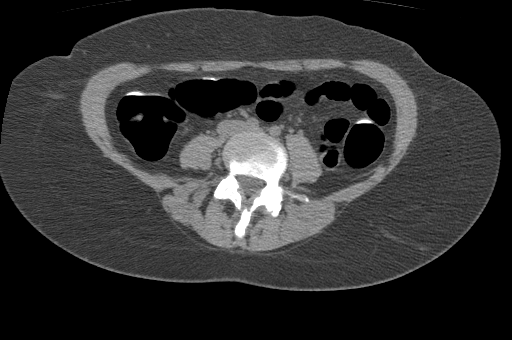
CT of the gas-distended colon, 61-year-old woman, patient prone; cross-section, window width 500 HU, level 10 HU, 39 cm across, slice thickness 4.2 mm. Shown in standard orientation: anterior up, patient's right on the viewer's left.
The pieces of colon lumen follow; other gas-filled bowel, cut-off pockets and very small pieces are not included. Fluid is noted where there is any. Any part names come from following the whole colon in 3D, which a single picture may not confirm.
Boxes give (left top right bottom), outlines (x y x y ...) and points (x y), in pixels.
The slice lies about 1 cm above the top of the iliac crests. 3 separate pieces of colon lumen.
1. Ascending colon near the cecum, on the patient's right: outline (126 97 162 99 182 113 182 117 176 119 162 111 159 112 160 120 166 127 175 127 160 157 150 159 141 156 124 133 122 127 124 125 138 126 147 112 143 107 119 117 120 104); 2.7 cm wide; gas, with bright residue at its wall.
2. Transverse colon, on the patient's right: (177 80 255 113); 2.4 cm wide.
3. Descending colon, on the patient's left: (345 119 381 165); 2.6 cm wide; about 5% fluid, tagged bright, near 460 HU, up to 4 mm deep, fluid at (358 119 370 123).
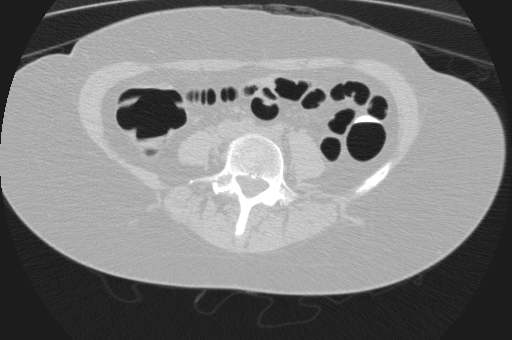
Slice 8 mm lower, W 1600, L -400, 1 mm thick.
Colon lumen: 3 pieces.
1. Upper cecum or lowest ascending colon, on the patient's right: (117 89 185 137); 3.2 cm wide.
2. Transverse colon, near the midline: (221 89 234 100); 0.6 cm wide.
3. Descending colon, on the patient's left: (347 116 384 160); 2.7 cm wide; about 10% fluid, contrast-tagged, about 1010 HU, up to 6 mm deep, fluid at (355 116 376 123).
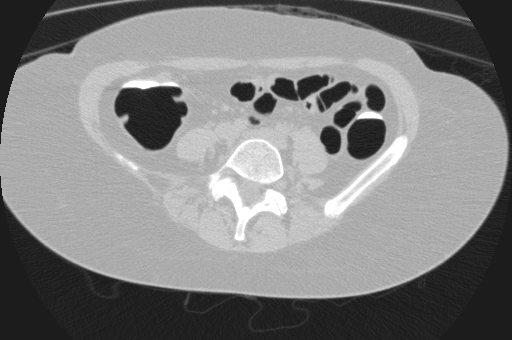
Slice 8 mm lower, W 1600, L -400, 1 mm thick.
2 separate pieces of colon lumen.
1. Upper cecum or lowest ascending colon, on the patient's right: (115 81 186 148); 3.8 cm wide; about 10% fluid, tagged (810 HU), up to 8 mm deep, fluid at (124 81 177 90).
2. Junction of the sigmoid and descending colon, on the patient's left: (348 113 384 157); 2.7 cm wide; about 10% fluid, tagged bright, near 1070 HU, up to 5 mm deep, fluid at (359 113 379 119).